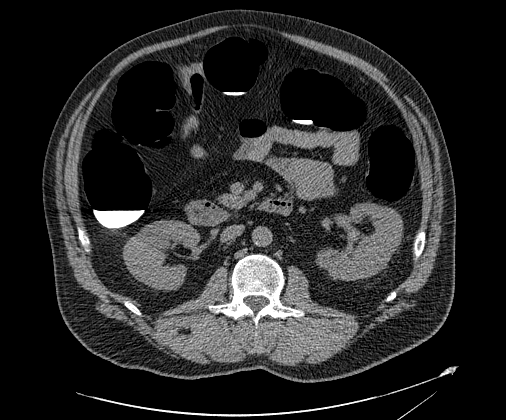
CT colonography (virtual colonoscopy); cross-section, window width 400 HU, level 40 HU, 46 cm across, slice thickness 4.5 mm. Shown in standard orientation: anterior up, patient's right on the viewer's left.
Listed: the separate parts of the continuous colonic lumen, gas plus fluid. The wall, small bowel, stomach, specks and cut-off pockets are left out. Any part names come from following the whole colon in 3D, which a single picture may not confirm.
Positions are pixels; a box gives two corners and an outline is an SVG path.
Patient supine: fluid settles along the back wall.
The slice lies about 11 cm above the top of the iliac crests. 7 separate pieces of colon lumen.
Ascending colon, on the patient's right, at x1=84 y1=145 x2=150 y2=227: 5.4 cm wide, 15% of it is fluid, tagged bright, near 1110 HU, up to 18 mm deep, fluid at x1=94 y1=208 x2=143 y2=227. Ascending colon near the cecum, on the patient's right, at x1=98 y1=136 x2=117 y2=143: 0.6 cm wide, filled with gas. Transverse colon, on the patient's right, at x1=113 y1=63 x2=174 y2=142: 4.0 cm wide, gas-filled, no fluid. Transverse colon, near the midline, at x1=204 y1=39 x2=255 y2=91: 4.4 cm wide, gas, with bright residue at its wall. Transverse colon, near the midline, at x1=255 y1=46 x2=263 y2=57: 0.5 cm wide, filled with gas. Transverse colon, on the patient's left, at x1=282 y1=70 x2=362 y2=128: 4.4 cm wide, under 5% fluid, tagged bright, near 880 HU, up to 6 mm deep, fluid at x1=294 y1=119 x2=312 y2=124. Descending colon, on the patient's left, at x1=367 y1=129 x2=412 y2=196: 3.8 cm wide, gas-filled, no fluid.